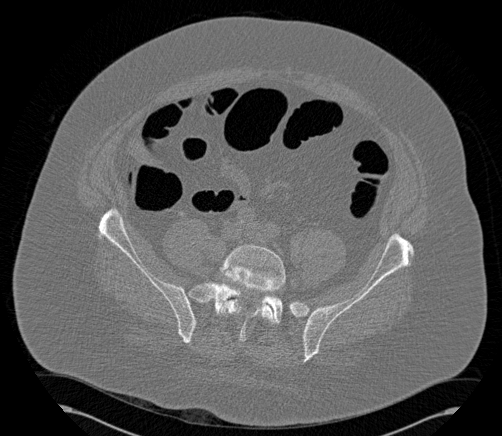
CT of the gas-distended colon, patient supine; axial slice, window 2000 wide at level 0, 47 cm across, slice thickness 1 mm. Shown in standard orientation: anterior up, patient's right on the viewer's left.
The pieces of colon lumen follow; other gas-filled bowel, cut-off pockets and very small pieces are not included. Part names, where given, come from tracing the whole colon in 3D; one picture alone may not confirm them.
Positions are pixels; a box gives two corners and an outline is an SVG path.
Height: about 4 cm below the top of the iliac crests. Colon lumen: 5 pieces.
1. Cecum, on the patient's right: x1=135 y1=166 x2=181 y2=210; 3.6 cm wide; no fluid.
2. Sigmoid colon, near the midline: x1=225 y1=89 x2=286 y2=150; 4.3 cm wide; gas-filled, no fluid.
3. Sigmoid colon, on the patient's left: outline M316 100L336 104L341 110L340 123L336 126L333 125L329 131L322 134L309 135L305 140L300 139V143L295 148L286 146L283 140L284 131L290 117L302 104Z; 3.1 cm wide; gas only.
4. Sigmoid-descending junction, on the patient's left: x1=350 y1=182 x2=375 y2=216; 1.9 cm wide; gas-filled, no fluid.
5. Sigmoid-descending junction, on the patient's left: x1=353 y1=141 x2=387 y2=173; 2.3 cm wide; filled with gas.
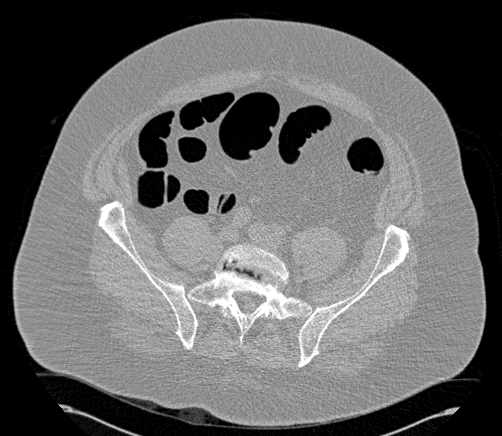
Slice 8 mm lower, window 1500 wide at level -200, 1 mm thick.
The open lumen of the colon shows in 5 places.
1. Cecum, on the patient's right: x1=138 y1=171 x2=163 y2=207; 2.4 cm wide; gas only.
2. Cecum, on the patient's right: x1=168 y1=176 x2=179 y2=201; 1.1 cm wide; gas only.
3. Sigmoid colon, near the midline: x1=219 y1=93 x2=278 y2=159; 4.3 cm wide; gas only.
4. Sigmoid colon, on the patient's left: outline M310 106L325 109L330 120L322 129L317 127L315 132L311 130L310 136L305 137L302 145L297 147L299 154L296 159L287 162L281 156L279 150V137L283 125L291 113Z; 2.5 cm wide; filled with gas.
5. Sigmoid-descending junction, on the patient's left: x1=348 y1=138 x2=382 y2=171; 2.7 cm wide; no fluid.
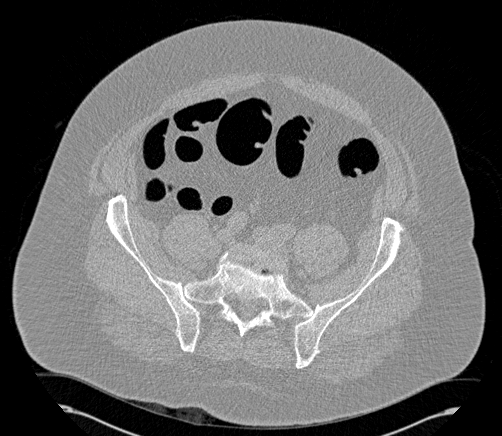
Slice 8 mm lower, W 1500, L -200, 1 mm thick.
Colon lumen: 4 pieces.
1. Cecum, on the patient's right: x1=146 y1=179 x2=164 y2=200; 1.6 cm wide; filled with gas.
2. Sigmoid colon, near the midline: x1=216 y1=98 x2=271 y2=164; 3.9 cm wide; gas only.
3. Sigmoid colon, on the patient's left: x1=276 y1=116 x2=309 y2=176; 2.6 cm wide; gas only.
4. Sigmoid colon near the descending colon, on the patient's left: x1=339 y1=138 x2=378 y2=176; 2.7 cm wide; no fluid.